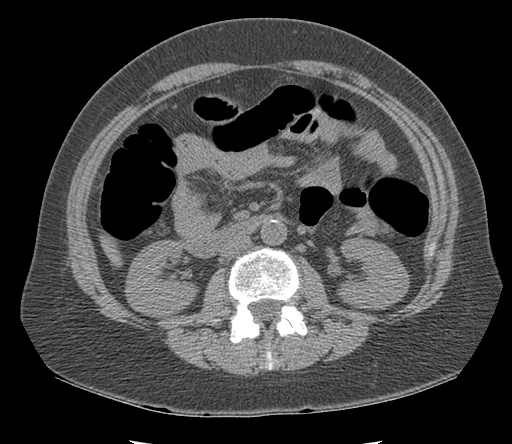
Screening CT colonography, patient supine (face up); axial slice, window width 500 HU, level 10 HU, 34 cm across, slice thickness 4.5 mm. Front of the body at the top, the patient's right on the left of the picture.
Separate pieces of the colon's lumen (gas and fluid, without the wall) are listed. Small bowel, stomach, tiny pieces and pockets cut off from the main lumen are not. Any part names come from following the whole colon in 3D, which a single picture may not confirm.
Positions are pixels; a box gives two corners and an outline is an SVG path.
The slice lies about 7 cm above the iliac crests. The open lumen of the colon shows in 4 places.
Ascending colon near the hepatic flexure, on the patient's right, at x1=102 y1=126 x2=174 y2=238: 3.4 cm wide, gas only. Transverse colon running into the hepatic flexure, on the patient's right, at x1=196 y1=99 x2=230 y2=118: 1.3 cm wide, gas only. Transverse colon, on the patient's left, at x1=332 y1=102 x2=347 y2=116: 0.8 cm wide, gas-filled, no fluid. Descending colon, on the patient's left, at x1=370 y1=180 x2=427 y2=233: 2.7 cm wide, filled with gas.